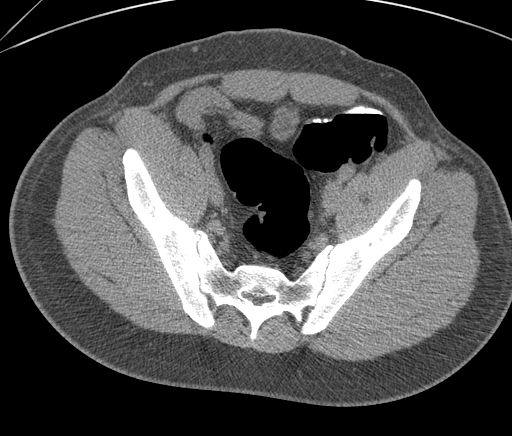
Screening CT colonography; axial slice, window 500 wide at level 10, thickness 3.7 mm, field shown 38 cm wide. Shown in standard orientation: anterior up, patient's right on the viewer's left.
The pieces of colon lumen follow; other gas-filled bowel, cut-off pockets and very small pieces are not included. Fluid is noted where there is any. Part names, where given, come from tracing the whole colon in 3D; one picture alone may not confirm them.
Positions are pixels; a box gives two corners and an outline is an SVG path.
Position: prone, as the fluid layers on the anterior side.
The slice lies about 9 cm below the top of the iliac crests. The open lumen of the colon shows in 2 places.
1. Sigmoid colon near the rectum, near the midline: outline M242 139L254 141L299 167L307 184V232L286 253L278 255L262 248L246 234V224L256 217V225L261 228L268 211L260 208L264 205L261 200L255 204L242 202L224 172L223 151Z; 3.9 cm wide.
2. Sigmoid colon, on the patient's left: outline M355 108L380 112L385 129L382 147L376 146L378 135L374 133L367 142L368 154L359 161L349 155L335 169L324 171L304 164L295 153V147L306 126L332 123L336 117Z; 3.2 cm wide; fluid fills about 5%, contrast-tagged, about 690 HU, up to 6 mm deep, fluid at x1=345 y1=108 x2=380 y2=115.